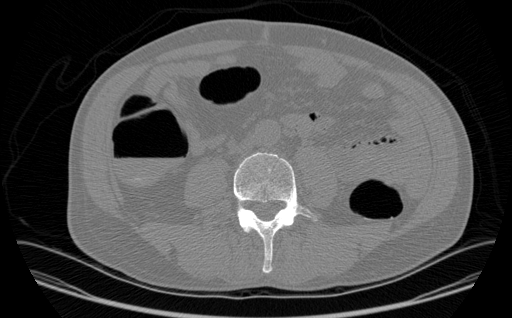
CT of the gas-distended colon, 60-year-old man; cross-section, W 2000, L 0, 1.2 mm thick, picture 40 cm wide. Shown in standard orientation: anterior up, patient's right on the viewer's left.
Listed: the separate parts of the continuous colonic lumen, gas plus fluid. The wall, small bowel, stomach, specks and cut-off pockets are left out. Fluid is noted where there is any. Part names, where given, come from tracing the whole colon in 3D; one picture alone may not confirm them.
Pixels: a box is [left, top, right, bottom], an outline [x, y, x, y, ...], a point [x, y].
Position: supine, as the fluid layers on the back side.
Level: about 1 cm above the iliac crests. Colon lumen: 4 pieces.
| Part | Side | Place | Width | Content |
| --- | --- | --- | --- | --- |
| ascending colon | on the patient's right | [113, 110, 187, 187] | 4.9 cm | about 40% fluid, not tagged, about 60 HU, up to 25 mm deep, fluid at [113, 156, 185, 187] |
| ascending colon | on the patient's right | outline [133, 96, 147, 97, 149, 99, 148, 101, 151, 104, 154, 104, 142, 107, 132, 113, 122, 115, 122, 109, 125, 103] | 1.1 cm | gas |
| transverse colon | on the patient's right | [200, 67, 259, 103] | 2.6 cm | gas |
| descending colon | on the patient's left | [350, 180, 402, 217] | 2.8 cm | gas |